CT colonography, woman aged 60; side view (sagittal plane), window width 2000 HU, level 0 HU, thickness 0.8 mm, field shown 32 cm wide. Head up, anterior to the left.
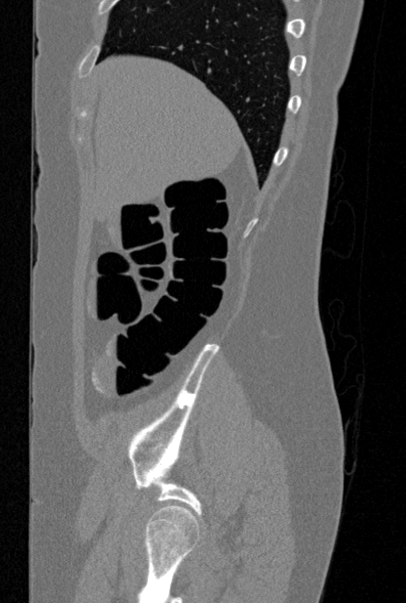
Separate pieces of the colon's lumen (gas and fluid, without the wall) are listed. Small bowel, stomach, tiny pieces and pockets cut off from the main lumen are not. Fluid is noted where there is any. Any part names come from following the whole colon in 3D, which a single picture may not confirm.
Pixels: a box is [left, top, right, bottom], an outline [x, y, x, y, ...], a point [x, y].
Patient prone: fluid settles along the front wall.
The plane lies 10 cm right of the midline. The open lumen of the colon shows in 6 places.
1. Transverse colon: [87, 253, 140, 323]; 3.1 cm wide; fluid fills about 15%, untagged (40 HU), up to 9 mm deep, fluid at [87, 277, 97, 316].
2. Right colic (hepatic) flexure running into the ascending colon: outline [210, 178, 223, 186, 225, 197, 215, 202, 227, 210, 222, 227, 205, 229, 226, 239, 225, 256, 209, 258, 225, 266, 221, 284, 211, 285, 221, 291, 217, 307, 198, 314, 205, 323, 181, 349, 164, 353, 168, 362, 160, 371, 141, 374, 149, 383, 125, 393, 101, 393, 91, 373, 108, 342, 127, 338, 128, 328, 149, 314, 160, 322, 154, 309, 163, 296, 178, 301, 167, 288, 171, 281, 184, 281, 175, 277, 174, 263, 185, 258, 173, 252, 180, 233, 172, 230, 175, 207, 166, 204, 166, 189]; 3.6 cm wide; 10% of it is fluid, not tagged, about 70 HU, up to 22 mm deep, fluid at [91, 337, 118, 394].
3. Transverse colon: [106, 205, 162, 248]; 3.1 cm wide; fluid fills about 25%, untagged (40 HU), up to 14 mm deep, fluid at [106, 212, 123, 248].
4. Transverse colon: [130, 243, 165, 263]; 1.4 cm wide.
5. Transverse colon: [140, 267, 162, 278]; 0.9 cm wide.
6. Transverse colon: [141, 279, 157, 290]; 0.7 cm wide.